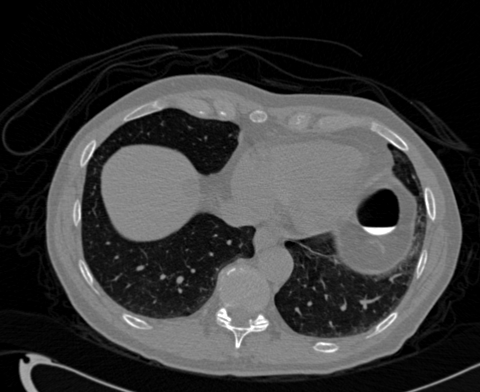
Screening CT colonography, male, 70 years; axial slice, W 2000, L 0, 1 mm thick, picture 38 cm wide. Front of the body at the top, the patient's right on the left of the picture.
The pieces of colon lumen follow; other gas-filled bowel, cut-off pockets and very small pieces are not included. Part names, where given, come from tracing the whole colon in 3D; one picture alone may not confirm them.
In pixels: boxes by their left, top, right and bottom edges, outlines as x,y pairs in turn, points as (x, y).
Patient supine (face up): fluid settles along the posterior wall.
The slice lies about 19 cm above the top of the iliac crests. The open lumen of the colon shows in one place.
Colonic loop, on the patient's left, at (l=358, t=189, r=398, b=234): 2.9 cm wide, about 15% fluid, tagged (1110 HU), up to 8 mm deep, fluid at (l=363, t=225, r=394, b=234).